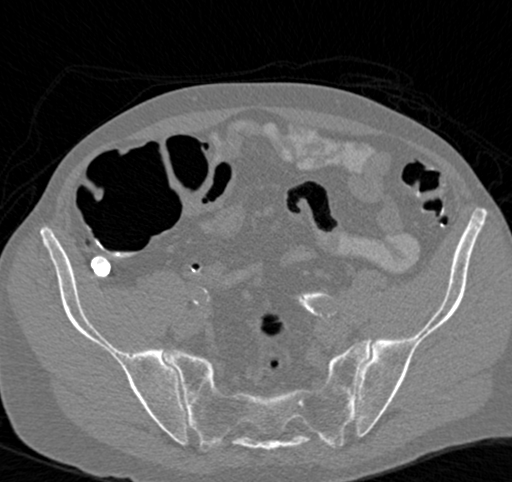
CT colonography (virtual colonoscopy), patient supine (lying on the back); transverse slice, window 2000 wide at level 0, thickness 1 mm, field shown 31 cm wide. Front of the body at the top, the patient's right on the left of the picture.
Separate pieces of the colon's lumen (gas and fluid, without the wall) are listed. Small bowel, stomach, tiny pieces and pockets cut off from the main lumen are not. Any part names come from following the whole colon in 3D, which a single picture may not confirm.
Positions are pixels; a box gives two corners and an outline is an SVG path.
Level: about 8 cm below the top of the iliac crests. Colon lumen: 5 pieces.
1. Cecum near the ascending colon, on the patient's right: outline M149 142L158 145L168 187L181 205L179 216L170 227L150 235L134 254L117 257L107 252L86 222L77 204V192L82 186L99 202L105 190L88 177L91 162L105 152L116 150L122 156Z; 4.2 cm wide; under 5% fluid, tagged (400 HU), up to 5 mm deep, fluid at x1=107 y1=249 x2=135 y2=257.
2. Cecum, on the patient's right: x1=167 y1=135 x2=207 y2=189; 2.0 cm wide; no fluid.
3. Sigmoid colon, near the midline: x1=263 y1=316 x2=279 y2=333; 0.7 cm wide; gas-filled, no fluid.
4. Sigmoid colon, on the patient's left: outline M416 162L422 165L424 171H433L438 173L437 185L435 187L420 190L421 182L419 178H416L410 184L403 179L402 176L405 167L408 164H413Z; 1.1 cm wide; gas-filled, no fluid.
5. Sigmoid colon, on the patient's left: x1=424 y1=200 x2=441 y2=214; 0.6 cm wide; filled with gas.